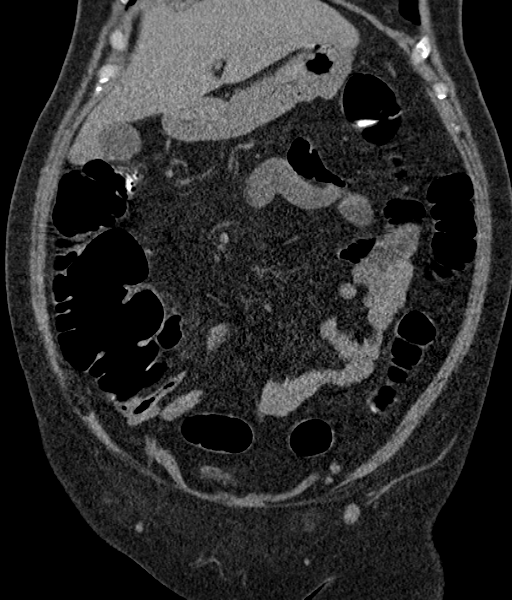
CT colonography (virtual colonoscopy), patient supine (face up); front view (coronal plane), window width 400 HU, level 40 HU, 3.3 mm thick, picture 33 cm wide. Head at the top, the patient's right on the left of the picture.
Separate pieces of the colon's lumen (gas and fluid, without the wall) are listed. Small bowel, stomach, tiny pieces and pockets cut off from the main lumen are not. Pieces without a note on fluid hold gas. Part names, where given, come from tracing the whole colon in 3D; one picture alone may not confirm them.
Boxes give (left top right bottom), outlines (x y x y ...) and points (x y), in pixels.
Colon lumen: 9 pieces.
Ascending colon near the right colic (hepatic) flexure, on the patient's right, at (54 161 124 228): 3.0 cm wide, gas-filled; some tagged residue lies along the wall. Stretch from the ascending colon to the cecum, on the patient's right, at outline (111 231 127 234 141 250 146 266 142 279 119 283 125 291 120 305 126 306 136 294 147 291 161 308 161 318 153 332 132 344 138 350 151 345 154 348 141 373 146 374 154 367 155 373 149 381 125 394 104 386 106 370 99 374 92 371 108 354 106 349 97 350 84 368 66 356 61 335 78 328 59 328 58 318 73 309 68 306 59 311 58 306 70 303 75 296 68 293 58 298 55 287 58 277 69 276 68 270 89 245): 3.4 cm wide. Sigmoid colon, near the midline, at (184 416 250 451): 2.1 cm wide. Sigmoid colon, on the patient's left, at (292 421 330 454): 2.0 cm wide. Left colic (splenic) flexure, on the patient's left, at (344 75 392 114): 2.5 cm wide. Left colic (splenic) flexure, on the patient's left, at (369 126 390 138): 0.6 cm wide. Junction of the sigmoid and descending colon, on the patient's left, at (394 341 417 362): 1.0 cm wide. Junction of the sigmoid and descending colon, on the patient's left, at (400 313 433 341): 1.6 cm wide. Descending colon, on the patient's left, at (429 174 474 268): 2.1 cm wide.